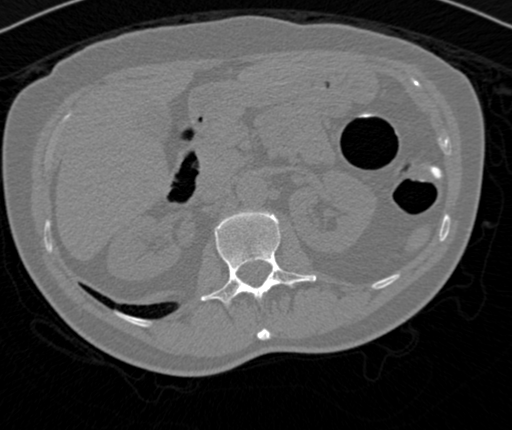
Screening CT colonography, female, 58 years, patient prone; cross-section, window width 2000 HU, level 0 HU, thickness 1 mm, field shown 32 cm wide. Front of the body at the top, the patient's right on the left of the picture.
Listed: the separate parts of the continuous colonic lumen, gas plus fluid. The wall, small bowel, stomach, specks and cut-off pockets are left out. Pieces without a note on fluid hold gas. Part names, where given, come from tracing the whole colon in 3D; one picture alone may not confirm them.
Positions are pixels; a box gives two corners and an outline is an SVG path.
The slice lies about 9 cm above the top of the iliac crests. 2 separate pieces of colon lumen.
Transverse colon, on the patient's left, at x1=341 y1=113 x2=397 y2=168: 3.3 cm wide, under 5% fluid, tagged bright, near 460 HU, up to 4 mm deep, fluid at x1=359 y1=113 x2=374 y2=118. Descending colon, on the patient's left, at x1=393 y1=179 x2=436 y2=213: 2.0 cm wide.